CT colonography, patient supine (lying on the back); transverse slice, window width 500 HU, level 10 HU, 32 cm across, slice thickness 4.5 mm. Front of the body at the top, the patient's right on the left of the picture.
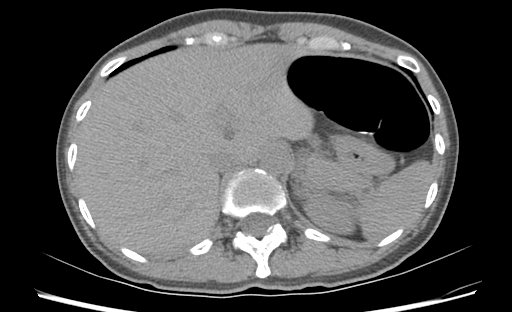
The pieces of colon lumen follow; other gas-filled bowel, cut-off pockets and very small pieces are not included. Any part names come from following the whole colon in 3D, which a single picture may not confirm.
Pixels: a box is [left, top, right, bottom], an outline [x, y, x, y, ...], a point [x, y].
The slice lies about 14 cm above the iliac crests. The open lumen of the colon shows in one place.
Splenic flexure running into the transverse colon, on the patient's left, at outline [315, 57, 365, 62, 400, 75, 424, 109, 425, 138, 409, 148, 389, 146, 376, 136, 382, 129, 382, 116, 373, 130, 355, 129, 307, 102, 294, 90, 290, 73, 297, 61]: 4.1 cm wide, no fluid.